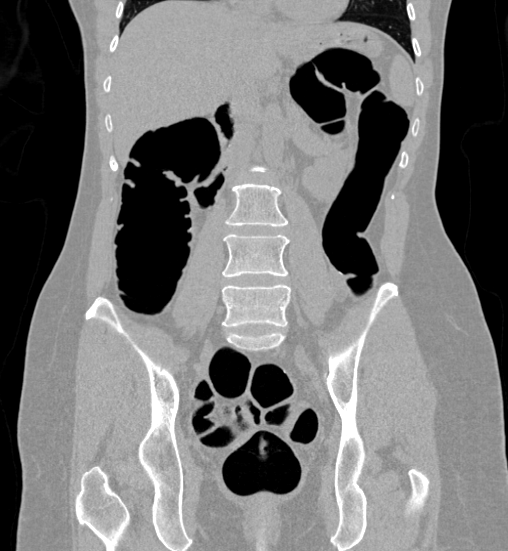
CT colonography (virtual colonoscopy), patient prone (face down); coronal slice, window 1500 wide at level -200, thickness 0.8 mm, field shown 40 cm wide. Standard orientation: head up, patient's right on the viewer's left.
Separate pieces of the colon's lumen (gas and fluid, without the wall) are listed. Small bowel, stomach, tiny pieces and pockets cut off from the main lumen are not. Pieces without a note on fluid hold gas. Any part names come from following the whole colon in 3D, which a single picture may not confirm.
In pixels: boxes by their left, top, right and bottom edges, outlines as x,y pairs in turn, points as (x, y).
Colon lumen: 9 pieces.
| Part | Side | Place | Width |
| --- | --- | --- | --- |
| stretch from the hepatic flexure to the cecum-ascending junction | on the patient's right | outline (194,118,203,118,213,127,218,159,199,181,199,173,185,182,171,169,161,172,176,187,186,190,186,195,178,200,188,203,189,211,183,217,190,220,186,229,190,234,186,243,189,251,169,300,159,311,136,311,121,296,126,294,119,288,116,270,115,240,124,225,117,221,123,204,123,184,131,188,136,185,125,178,124,171,129,162,141,166,130,153,146,132) | 5.4 cm |
| sigmoid colon | near the midline | (l=209, t=348, r=250, b=396) | 3.0 cm |
| rectum | near the midline | (l=223, t=431, r=300, b=495) | 4.3 cm |
| sigmoid colon | near the midline | (l=251, t=365, r=292, b=407) | 2.8 cm |
| sigmoid colon | near the midline | outline (285,406,287,407,285,410,285,414,280,423,270,423,269,420,266,420,265,417,269,412,272,413,274,410) | 1.0 cm |
| left colic (splenic) flexure running into the transverse colon | on the patient's left | outline (337,48,366,57,379,80,364,92,351,90,344,81,340,87,326,79,313,62,317,80,343,95,345,109,341,117,317,122,292,96,290,80,305,63,324,51) | 2.7 cm |
| sigmoid colon | on the patient's left | (l=291, t=409, r=317, b=442) | 1.7 cm |
| descending colon | on the patient's left | outline (374,91,385,97,383,102,391,101,404,111,408,126,383,178,375,209,365,228,355,232,369,246,377,266,370,275,369,287,356,293,347,281,357,274,344,273,331,262,323,246,322,232,333,203,355,167,361,105) | 3.7 cm |
| transverse colon | on the patient's left | (l=322, t=121, r=343, b=133) | 0.8 cm |